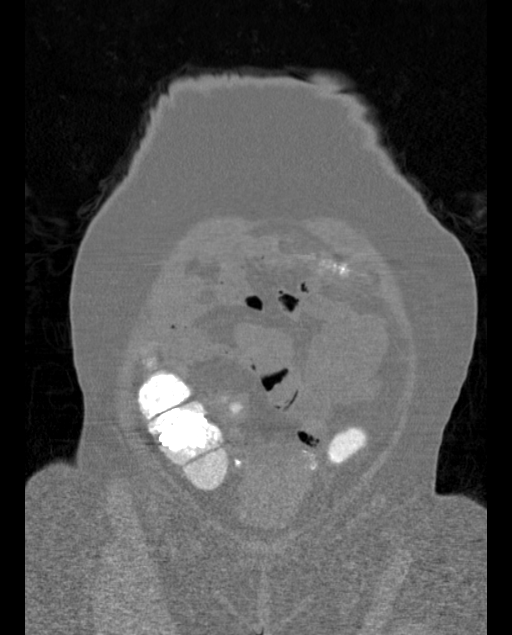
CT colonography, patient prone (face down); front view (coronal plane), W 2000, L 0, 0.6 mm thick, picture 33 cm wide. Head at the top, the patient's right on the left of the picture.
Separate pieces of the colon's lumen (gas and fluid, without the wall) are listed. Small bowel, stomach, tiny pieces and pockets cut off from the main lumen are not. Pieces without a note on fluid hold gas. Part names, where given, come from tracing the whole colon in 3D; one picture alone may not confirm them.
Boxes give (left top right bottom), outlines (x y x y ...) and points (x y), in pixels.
Colon lumen: 2 pieces.
1. Stretch from the ascending colon to the cecum, on the patient's right: outline (157 374 178 376 189 388 189 394 175 408 200 403 206 411 203 416 220 430 219 448 227 454 228 468 213 489 200 489 192 484 181 466 168 458 199 455 203 450 163 450 159 434 152 434 151 429 158 426 164 413 143 416 139 410 143 383); 2.8 cm wide; filled with fluid, contrast-tagged, about 1580 HU.
2. Sigmoid colon, on the patient's left: (327 429 364 461); 1.5 cm wide; filled with fluid, tagged bright, near 760 HU.